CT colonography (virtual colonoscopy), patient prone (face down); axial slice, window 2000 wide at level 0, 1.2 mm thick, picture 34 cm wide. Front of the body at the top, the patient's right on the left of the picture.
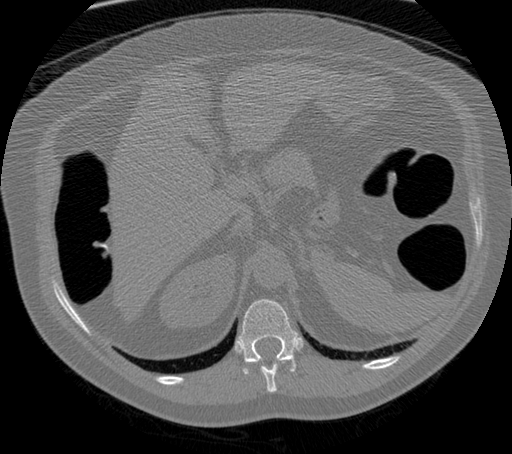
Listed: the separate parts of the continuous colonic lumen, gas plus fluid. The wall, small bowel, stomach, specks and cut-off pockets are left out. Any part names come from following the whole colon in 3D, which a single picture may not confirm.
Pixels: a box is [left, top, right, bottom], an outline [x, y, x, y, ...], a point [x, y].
Level: about 15 cm above the top of the iliac crests. The open lumen of the colon shows in 3 places.
| Part | Side | Place | Width | Content |
| --- | --- | --- | --- | --- |
| colonic loop | on the patient's right | [55, 153, 111, 303] | 3.0 cm | no fluid |
| colonic loop | on the patient's left | outline [410, 149, 414, 154, 407, 161, 408, 167, 422, 156, 433, 154, 448, 161, 452, 170, 449, 195, 425, 216, 409, 216, 398, 209, 394, 199, 394, 188, 398, 183, 394, 169, 386, 172, 384, 192, 375, 195, 366, 193, 364, 189, 370, 175, 385, 160, 401, 150] | 3.2 cm | gas only |
| colonic loop | on the patient's left | [398, 225, 465, 290] | 3.8 cm | gas only |